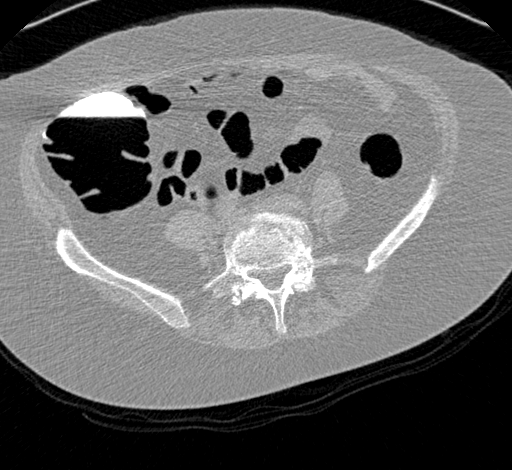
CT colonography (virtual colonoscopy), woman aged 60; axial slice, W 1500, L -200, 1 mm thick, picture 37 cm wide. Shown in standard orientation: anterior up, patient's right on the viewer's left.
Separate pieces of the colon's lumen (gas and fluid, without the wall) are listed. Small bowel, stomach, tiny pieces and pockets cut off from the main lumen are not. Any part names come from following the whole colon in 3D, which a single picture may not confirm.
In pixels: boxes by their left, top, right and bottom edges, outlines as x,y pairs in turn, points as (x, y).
Patient prone (lying on the front): fluid settles along the front wall.
Height: about 1 cm below the top of the iliac crests. 2 separate pieces of colon lumen.
1. Loop of colon, on the patient's right: (l=43, t=92, r=150, b=212); 4.8 cm wide; fluid fills about 20%, tagged (1640 HU), up to 21 mm deep, fluid at (l=59, t=92, r=143, b=120).
2. Loop of colon, on the patient's left: (l=361, t=134, r=401, b=176); 2.4 cm wide; filled with gas.
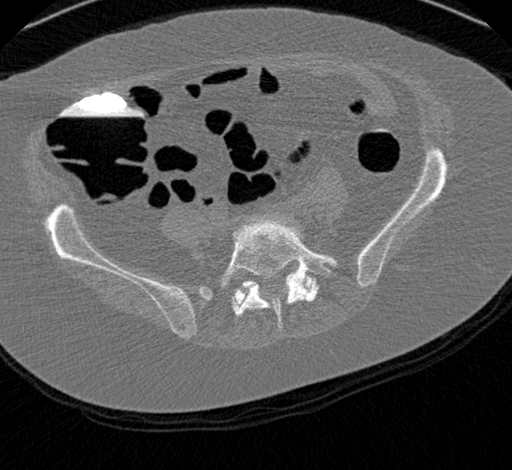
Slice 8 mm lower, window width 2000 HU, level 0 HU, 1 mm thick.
2 separate pieces of colon lumen.
1. Loop of colon, on the patient's right: (l=47, t=92, r=147, b=197); 4.9 cm wide; 20% of it is fluid, tagged (1650 HU), up to 20 mm deep, fluid at (l=60, t=92, r=141, b=119).
2. Loop of colon, on the patient's left: (l=358, t=133, r=398, b=171); 2.7 cm wide; gas-filled; some tagged residue lies along the wall.
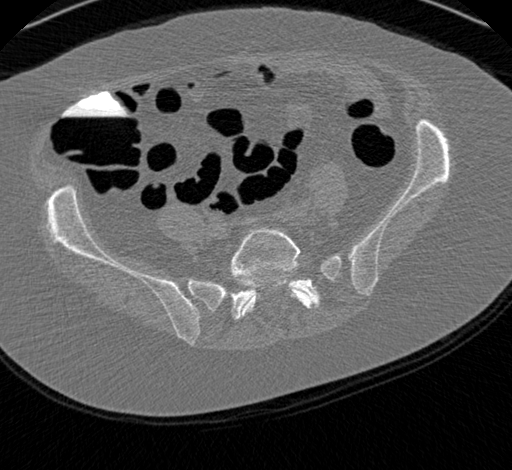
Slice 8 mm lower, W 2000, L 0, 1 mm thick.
3 separate pieces of colon lumen.
1. Loop of colon, on the patient's right: (l=51, t=92, r=139, b=165); 4.2 cm wide; about 25% fluid, tagged bright, near 1390 HU, up to 20 mm deep, fluid at (l=62, t=92, r=128, b=119).
2. Loop of colon, on the patient's right: (l=87, t=170, r=137, b=192); 1.4 cm wide; gas only.
3. Loop of colon, on the patient's left: (l=352, t=125, r=394, b=166); 2.4 cm wide; gas-filled, no fluid.